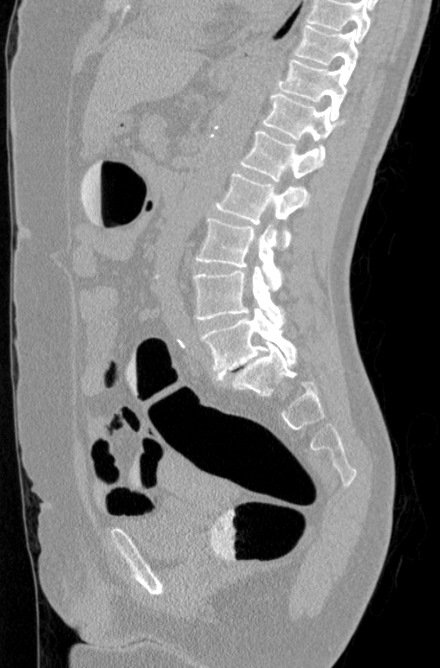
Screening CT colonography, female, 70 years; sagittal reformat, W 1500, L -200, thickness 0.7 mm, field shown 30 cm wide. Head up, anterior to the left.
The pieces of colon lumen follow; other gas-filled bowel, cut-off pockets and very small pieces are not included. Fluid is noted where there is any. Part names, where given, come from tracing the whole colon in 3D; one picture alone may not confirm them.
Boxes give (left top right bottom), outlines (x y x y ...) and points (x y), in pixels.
The fluid lies against the front wall of the bowel, so the patient is prone.
The plane lies 1 cm left of the midline. The open lumen of the colon shows in 4 places.
Transverse colon at (80 161 145 226): 3.8 cm wide, fluid fills about 30%, tagged (240 HU), up to 16 mm deep, fluid at (80 161 103 216). Sigmoid colon at (127 338 176 399): 2.8 cm wide, about 15% fluid, tagged bright, near 250 HU, up to 8 mm deep, fluid at (127 350 138 393). Sigmoid colon near the rectum at outline (185 387 197 397 199 405 252 421 272 434 309 477 313 500 296 503 249 489 201 469 169 444 150 418 149 409): 4.2 cm wide. Rectum at (218 503 304 559): 3.7 cm wide, about 20% fluid, tagged bright, near 280 HU, up to 14 mm deep, fluid at (218 507 238 558).